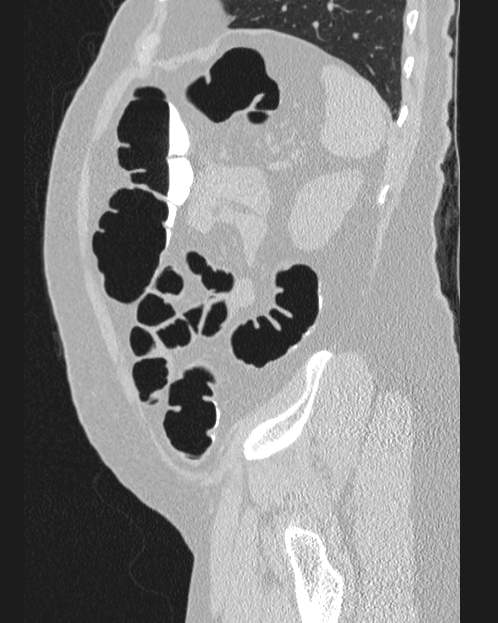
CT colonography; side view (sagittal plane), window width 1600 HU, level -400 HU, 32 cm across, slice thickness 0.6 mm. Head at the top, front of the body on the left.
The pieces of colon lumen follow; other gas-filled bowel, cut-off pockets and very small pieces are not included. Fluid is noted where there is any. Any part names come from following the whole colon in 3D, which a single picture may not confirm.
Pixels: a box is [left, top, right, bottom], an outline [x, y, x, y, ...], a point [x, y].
Patient supine: fluid settles along the posterior wall.
The plane lies 9 cm left of the midline. The open lumen of the colon shows in 6 places.
1. Colonic loop: outline [122, 189, 147, 191, 163, 202, 183, 199, 175, 207, 169, 242, 158, 254, 160, 265, 142, 293, 126, 302, 107, 293, 105, 274, 93, 249, 94, 234, 105, 231, 99, 225, 101, 217, 105, 212, 119, 211, 110, 206, 110, 200]; 4.0 cm wide; fluid fills about 5%, tagged bright, near 1080 HU, fluid at [161, 200, 183, 242].
2. Colonic loop: [118, 88, 192, 195]; 3.7 cm wide; 30% of it is fluid, contrast-tagged, about 1350 HU, up to 18 mm deep, fluid at [165, 102, 192, 195].
3. Colonic loop: [164, 369, 219, 454]; 2.5 cm wide; a trace of fluid.
4. Colonic loop: outline [233, 48, 252, 49, 259, 54, 264, 72, 277, 86, 278, 103, 274, 109, 258, 109, 256, 106, 265, 94, 257, 93, 244, 108, 234, 110, 224, 120, 214, 121, 193, 103, 188, 89, 199, 78, 208, 85, 213, 65]; 3.3 cm wide.
5. Colonic loop: outline [293, 265, 308, 266, 315, 274, 316, 282, 320, 284, 316, 291, 321, 295, 321, 311, 316, 313, 298, 341, 290, 344, 280, 356, 267, 360, 260, 367, 245, 362, 234, 352, 233, 334, 248, 321, 258, 329, 257, 317, 263, 316, 281, 331, 281, 324, 270, 311, 293, 317, 276, 302, 276, 296, 284, 291, 277, 285, 277, 275]; 2.3 cm wide; a trace of fluid.
6. Colonic loop: [248, 112, 266, 122]; 0.6 cm wide.